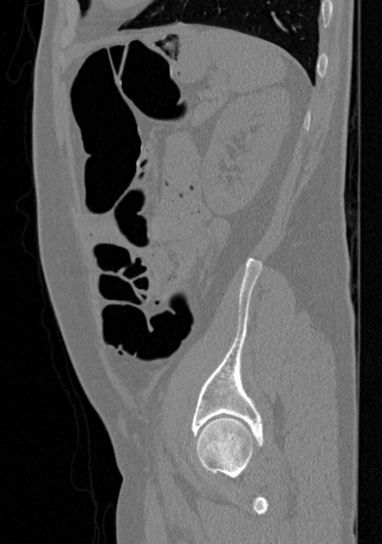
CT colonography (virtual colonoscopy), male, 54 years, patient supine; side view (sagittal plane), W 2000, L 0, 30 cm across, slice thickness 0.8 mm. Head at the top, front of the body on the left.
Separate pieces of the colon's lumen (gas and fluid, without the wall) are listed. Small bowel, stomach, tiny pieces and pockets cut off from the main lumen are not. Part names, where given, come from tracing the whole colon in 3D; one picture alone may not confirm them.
Pixels: a box is [left, top, right, bottom], an outline [x, y, x, y, ...], a point [x, y].
The plane lies 8 cm left of the midline. 5 separate pieces of colon lumen.
| Part | Place | Width | Content |
| --- | --- | --- | --- |
| colon | outline [104, 48, 113, 82, 134, 118, 140, 144, 128, 185, 109, 209, 95, 212, 86, 203, 85, 167, 92, 155, 84, 148, 71, 89, 86, 59] | 4.3 cm | gas only |
| colon | outline [176, 296, 184, 300, 192, 322, 187, 334, 168, 356, 142, 359, 137, 356, 136, 350, 130, 353, 122, 343, 116, 347, 105, 340, 102, 315, 106, 306, 136, 307, 143, 313, 146, 328, 151, 333, 154, 330, 150, 322, 152, 317, 165, 311, 176, 314, 171, 306] | 3.0 cm | no fluid |
| colon | [110, 46, 123, 72] | 0.9 cm | gas only |
| colon | [115, 191, 147, 245] | 1.9 cm | filled with gas |
| colon | outline [132, 41, 140, 42, 166, 60, 168, 76, 179, 92, 175, 105, 183, 104, 184, 108, 177, 117, 166, 119, 147, 115, 124, 92, 121, 77] | 3.6 cm | no fluid |